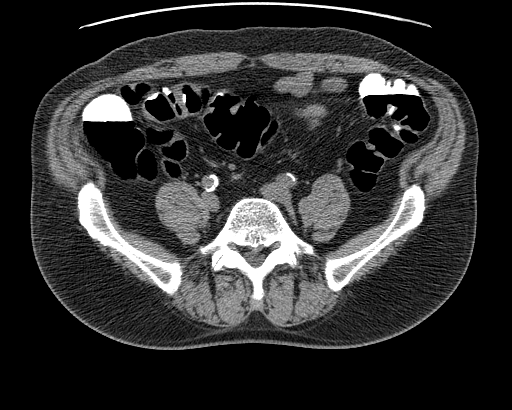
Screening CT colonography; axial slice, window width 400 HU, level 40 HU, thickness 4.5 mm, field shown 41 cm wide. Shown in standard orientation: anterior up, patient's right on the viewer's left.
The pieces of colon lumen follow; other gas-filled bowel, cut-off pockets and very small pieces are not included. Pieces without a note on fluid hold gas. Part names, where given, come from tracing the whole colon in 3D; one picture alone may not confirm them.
Pixels: a box is [left, top, right, bottom], an outline [x, y, x, y, ...], a point [x, y].
The fluid lies against the anterior wall of the bowel, so the patient is prone (face down).
Level: about 2 cm below the top of the iliac crests. The open lumen of the colon shows in 10 places.
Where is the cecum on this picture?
On the patient's right, outline [105, 95, 116, 96, 124, 102, 129, 113, 129, 123, 132, 125, 130, 129, 139, 132, 143, 139, 131, 159, 131, 170, 127, 174, 116, 168, 111, 156, 86, 128, 85, 110, 93, 100], 3.6 cm wide, 40% of it is fluid, tagged bright, near 950 HU, up to 23 mm deep, fluid at [85, 95, 130, 123]; on the patient's right, [141, 151, 154, 177], 0.8 cm wide.
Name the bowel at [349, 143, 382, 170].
Sigmoid-descending junction, 1.4 cm wide.
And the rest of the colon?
Sigmoid colon, on the patient's right, [147, 95, 172, 118], 1.4 cm wide, 10% of it is fluid, contrast-tagged, about 640 HU, up to 5 mm deep, fluid at [148, 95, 156, 100].
Sigmoid colon, on the patient's right, [184, 89, 197, 111], 0.8 cm wide.
Sigmoid colon, near the midline, outline [218, 96, 220, 100, 235, 99, 227, 107, 227, 112, 231, 117, 236, 116, 241, 108, 246, 106, 249, 98, 252, 99, 251, 102, 256, 109, 262, 108, 266, 111, 268, 120, 260, 129, 251, 154, 239, 153, 238, 150, 242, 144, 240, 139, 236, 139, 232, 147, 226, 148, 218, 141, 224, 133, 218, 130, 213, 134, 207, 125, 205, 117, 215, 112, 217, 108, 215, 101], 2.3 cm wide.
Sigmoid-descending junction, on the patient's left, [355, 172, 375, 188], 1.2 cm wide.
Sigmoid colon near the descending colon, on the patient's left, outline [372, 73, 378, 74, 390, 86, 396, 80, 401, 80, 407, 87, 412, 86, 416, 90, 421, 108, 427, 116, 422, 128, 418, 129, 409, 123, 402, 123, 410, 117, 407, 112, 399, 118, 393, 117, 398, 111, 399, 105, 389, 101, 385, 103, 382, 113, 372, 114, 368, 111, 363, 96, 363, 81], 2.2 cm wide, about 45% fluid, contrast-tagged, about 760 HU, up to 20 mm deep, fluid at [363, 73, 418, 97].
Sigmoid-descending junction, on the patient's left, outline [377, 130, 381, 131, 385, 138, 392, 138, 401, 144, 398, 150, 393, 155, 390, 156, 385, 154, 377, 146, 376, 143, 372, 141, 373, 140, 371, 134], 1.3 cm wide.
Sigmoid-descending junction, on the patient's left, [402, 132, 415, 140], 0.5 cm wide.